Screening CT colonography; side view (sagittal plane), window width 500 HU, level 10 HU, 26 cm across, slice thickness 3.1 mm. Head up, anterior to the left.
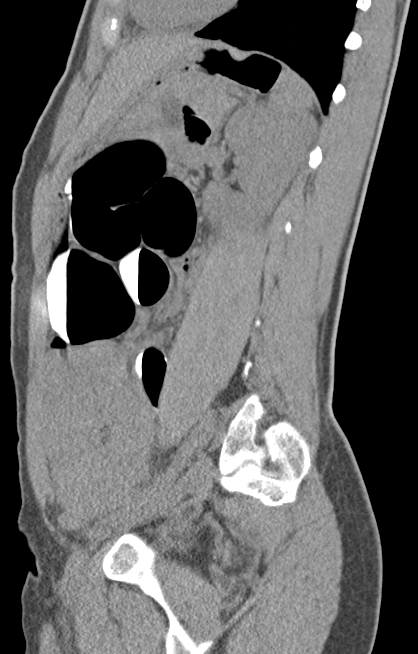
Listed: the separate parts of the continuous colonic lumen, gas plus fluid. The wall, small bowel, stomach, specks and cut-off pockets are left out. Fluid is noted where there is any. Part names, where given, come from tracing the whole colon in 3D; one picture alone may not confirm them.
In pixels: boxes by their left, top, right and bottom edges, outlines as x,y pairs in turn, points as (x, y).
Patient prone: fluid settles along the anterior wall.
The plane lies 4 cm left of the midline. Colon lumen: 5 pieces.
1. Colonic loop: (l=47, t=252, r=133, b=342); 4.7 cm wide; fluid fills about 25%, tagged bright, near 760 HU, up to 15 mm deep, fluid at (l=47, t=252, r=71, b=340).
2. Colonic loop: outline (131,142,144,142,158,150,163,169,137,199,106,206,113,213,130,205,137,208,138,242,122,255,109,257,85,246,76,237,74,200,66,187,98,155); 3.3 cm wide; under 5% fluid, contrast-tagged, about 560 HU, up to 5 mm deep, fluid at (l=66, t=180, r=73, b=199).
3. Colonic loop: (l=120, t=249, r=167, b=303); 2.6 cm wide; about 35% fluid, tagged bright, near 810 HU, up to 13 mm deep, fluid at (l=120, t=249, r=141, b=299).
4. Colonic loop: outline (150,350,157,351,162,356,164,362,164,368,156,394,155,405,153,399,147,391,144,376,139,374,136,367,138,356,145,354); 1.7 cm wide; fluid fills about 15%, contrast-tagged, about 740 HU, up to 6 mm deep, fluid at (l=136, t=354, r=144, b=375).
5. Colonic loop: (l=141, t=179, r=194, b=254); 3.3 cm wide.